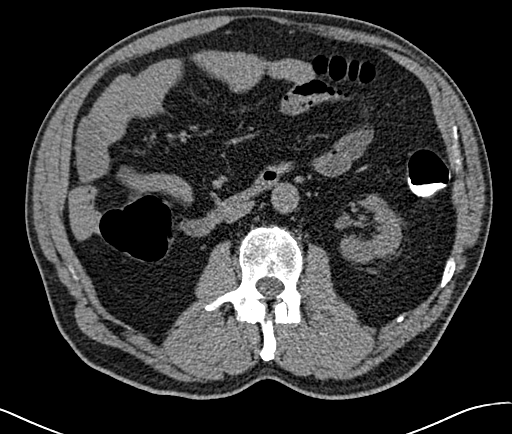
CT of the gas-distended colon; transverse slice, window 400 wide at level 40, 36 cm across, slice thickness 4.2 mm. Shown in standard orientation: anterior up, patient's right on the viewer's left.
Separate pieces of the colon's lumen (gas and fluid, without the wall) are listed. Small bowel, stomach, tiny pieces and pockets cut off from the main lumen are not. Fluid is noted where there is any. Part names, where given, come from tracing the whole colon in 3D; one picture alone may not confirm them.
In pixels: boxes by their left, top, right and bottom edges, outlines as x,y pairs in turn, points as (x, y).
The fluid lies against the back wall of the bowel, so the patient is supine (face up).
Height: about 7 cm above the iliac crests. 4 separate pieces of colon lumen.
1. Colonic loop, on the patient's right: (l=101, t=197, r=169, b=259); 3.2 cm wide.
2. Colonic loop, on the patient's left: (l=330, t=59, r=344, b=76); 1.0 cm wide.
3. Colonic loop, on the patient's left: (l=361, t=66, r=371, b=79); 0.7 cm wide.
4. Colonic loop, on the patient's left: (l=410, t=151, r=447, b=195); 2.4 cm wide; 25% of it is fluid, tagged (820 HU), up to 11 mm deep, fluid at (l=410, t=181, r=444, b=195).